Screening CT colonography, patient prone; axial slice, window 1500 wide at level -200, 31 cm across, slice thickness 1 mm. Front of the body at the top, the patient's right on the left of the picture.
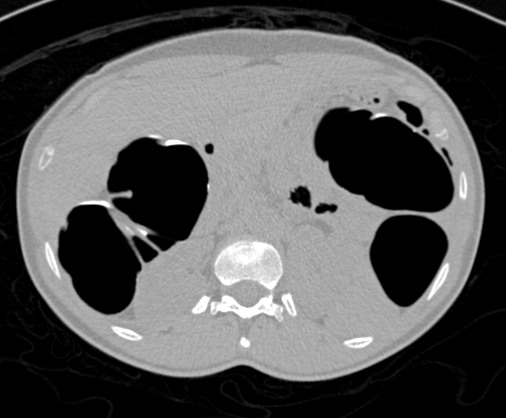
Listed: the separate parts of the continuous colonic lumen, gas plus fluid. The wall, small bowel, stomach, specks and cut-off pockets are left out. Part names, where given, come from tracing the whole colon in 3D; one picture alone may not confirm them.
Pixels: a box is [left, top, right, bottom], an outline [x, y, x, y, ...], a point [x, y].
Height: about 14 cm above the top of the iliac crests. Colon lumen: 5 pieces.
1. Colonic loop, on the patient's right: [59, 201, 140, 313]; 4.1 cm wide; under 5% fluid, tagged (770 HU), up to 4 mm deep, fluid at [79, 201, 109, 207].
2. Colonic loop, on the patient's right: [108, 135, 207, 249]; 4.5 cm wide; gas, with bright residue at its wall.
3. Colonic loop, on the patient's right: [133, 237, 157, 261]; 0.8 cm wide; filled with gas.
4. Colonic loop, on the patient's left: [315, 108, 452, 211]; 5.0 cm wide; gas-filled, no fluid.
5. Colonic loop, on the patient's left: [370, 216, 446, 305]; 4.3 cm wide; gas only.